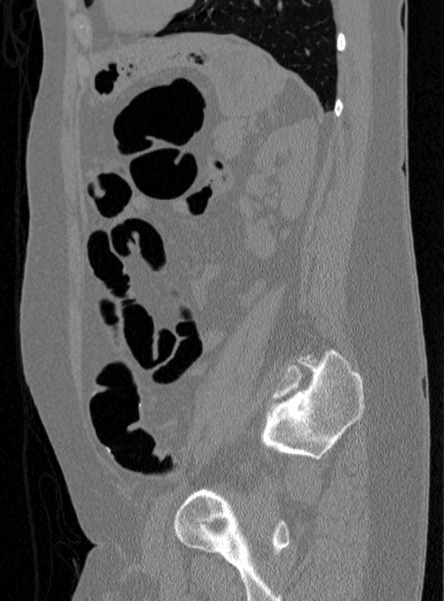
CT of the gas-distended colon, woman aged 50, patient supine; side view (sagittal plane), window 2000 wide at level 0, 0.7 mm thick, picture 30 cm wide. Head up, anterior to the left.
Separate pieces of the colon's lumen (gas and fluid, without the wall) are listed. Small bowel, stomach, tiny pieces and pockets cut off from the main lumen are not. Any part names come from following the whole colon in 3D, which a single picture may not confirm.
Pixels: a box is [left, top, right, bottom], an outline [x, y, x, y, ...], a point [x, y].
The plane lies 5 cm left of the midline. Colon lumen: 4 pieces.
| Part | Place | Width | Content |
| --- | --- | --- | --- |
| sigmoid colon | outline [110, 364, 121, 364, 128, 370, 138, 396, 138, 418, 125, 430, 140, 429, 149, 435, 154, 442, 150, 453, 156, 456, 159, 464, 169, 456, 171, 464, 168, 468, 151, 472, 129, 469, 119, 463, 112, 449, 99, 439, 90, 403, 94, 396, 109, 388, 98, 383, 97, 378] | 2.7 cm | gas-filled, no fluid |
| transverse colon | outline [102, 173, 104, 175, 114, 173, 123, 179, 131, 192, 127, 203, 122, 209, 115, 215, 109, 217, 102, 215, 95, 200, 101, 199, 106, 194, 106, 190, 102, 187, 99, 178] | 1.6 cm | gas only |
| descending colon near the splenic flexure | [114, 78, 204, 153] | 3.7 cm | no fluid |
| descending colon | [130, 149, 196, 198] | 2.8 cm | filled with gas |